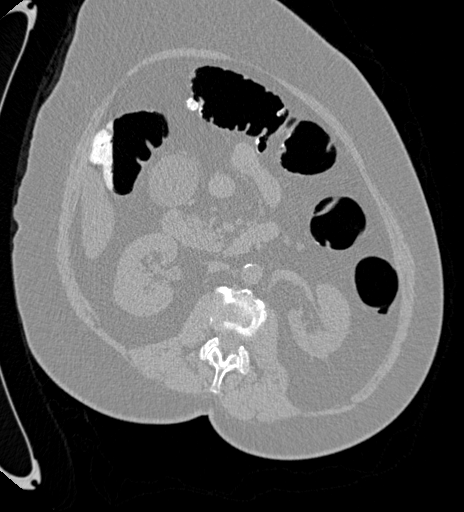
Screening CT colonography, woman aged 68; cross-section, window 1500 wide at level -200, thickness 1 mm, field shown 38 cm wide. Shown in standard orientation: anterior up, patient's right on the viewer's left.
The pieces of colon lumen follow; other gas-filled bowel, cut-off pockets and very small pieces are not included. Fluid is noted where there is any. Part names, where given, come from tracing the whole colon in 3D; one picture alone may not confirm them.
Boxes give (left top right bottom), outlines (x y x y ...) and points (x y), in pixels.
Position: in right lateral decubitus (on the right side), as the fluid layers on the right side.
Height: about 7 cm above the top of the iliac crests. The open lumen of the colon shows in 7 places.
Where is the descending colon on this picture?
On the patient's left, (355 257 397 313), 3.3 cm wide.
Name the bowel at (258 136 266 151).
Transverse colon, 0.6 cm wide.
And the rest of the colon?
Right colic (hepatic) flexure, on the patient's right, outline (139 112 161 115 167 132 161 136 157 146 146 138 144 140 150 154 147 159 135 157 140 168 131 190 121 194 116 192 112 180 111 189 107 186 104 167 89 157 96 134 103 129 110 135 114 130 113 125 111 129 107 127 110 122), 3.1 cm wide, about 25% fluid, tagged bright, near 490 HU, up to 20 mm deep, fluid at (107 122 113 129) and (89 129 113 189).
Transverse colon, across the midline, outline (206 66 241 75 244 80 277 96 283 106 275 115 283 116 286 111 283 121 268 135 266 126 252 135 247 133 251 125 249 121 243 129 238 129 237 124 230 129 216 124 212 115 208 120 200 115 198 106 192 110 186 101 195 94 192 80 197 70), 4.0 cm wide, fluid fills about 5%, contrast-tagged, about 490 HU, up to 15 mm deep, fluid at (186 97 203 110).
Transverse colon, on the patient's left, (281 121 335 174), 3.2 cm wide.
Transverse colon, on the patient's left, (311 198 364 248), 3.0 cm wide.
Transverse colon, on the patient's left, (314 198 331 212), 0.5 cm wide.